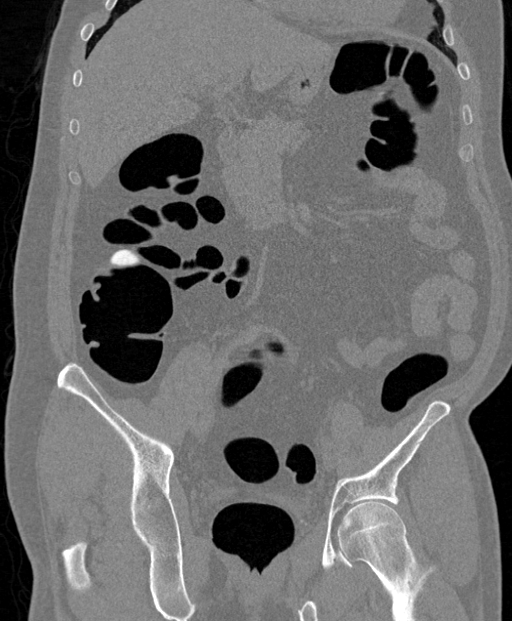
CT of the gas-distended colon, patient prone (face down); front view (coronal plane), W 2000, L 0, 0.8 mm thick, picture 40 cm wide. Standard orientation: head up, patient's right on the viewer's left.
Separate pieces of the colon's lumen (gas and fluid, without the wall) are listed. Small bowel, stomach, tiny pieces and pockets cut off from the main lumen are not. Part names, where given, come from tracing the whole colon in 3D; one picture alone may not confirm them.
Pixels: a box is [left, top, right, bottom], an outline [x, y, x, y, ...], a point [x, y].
Colon lumen: 12 pieces.
1. Cecum near the ascending colon, on the patient's right: [80, 265, 172, 382]; 5.1 cm wide; gas, with bright residue at its wall.
2. Right colic (hepatic) flexure, on the patient's right: [119, 134, 202, 191]; 3.2 cm wide; gas-filled, no fluid.
3. Right colic (hepatic) flexure, on the patient's right: [175, 179, 197, 194]; 1.0 cm wide; filled with gas.
4. Rectum, near the midline: [213, 503, 293, 573]; 4.5 cm wide; gas-filled, no fluid.
5. Sigmoid colon, near the midline: [223, 365, 261, 405]; 2.2 cm wide; gas only.
6. Sigmoid colon near the rectum, near the midline: [225, 438, 278, 482]; 3.3 cm wide; filled with gas.
7. Sigmoid colon, on the patient's left: [286, 445, 314, 483]; 2.0 cm wide; gas-filled, no fluid.
8. Splenic flexure running into the transverse colon, on the patient's left: [330, 43, 389, 92]; 3.5 cm wide; gas only.
9. Transverse colon, on the patient's left: [365, 99, 415, 169]; 2.2 cm wide; filled with gas.
10. Sigmoid colon near the descending colon, on the patient's left: outline [417, 355, 442, 358, 446, 363, 445, 374, 410, 396, 401, 408, 394, 411, 386, 409, 382, 404, 385, 379, 404, 361]; 2.6 cm wide; no fluid.
11. Splenic flexure, on the patient's left: outline [394, 47, 405, 48, 407, 50, 407, 53, 399, 69, 398, 75, 390, 75, 389, 69]; 1.0 cm wide; gas only.
12. Descending colon running into the splenic flexure, on the patient's left: outline [413, 53, 420, 53, 424, 56, 427, 64, 426, 69, 433, 75, 433, 79, 427, 86, 430, 87, 435, 85, 436, 93, 433, 100, 427, 105, 421, 104, 413, 93, 412, 86, 403, 76, 408, 61]; 1.9 cm wide; filled with gas.